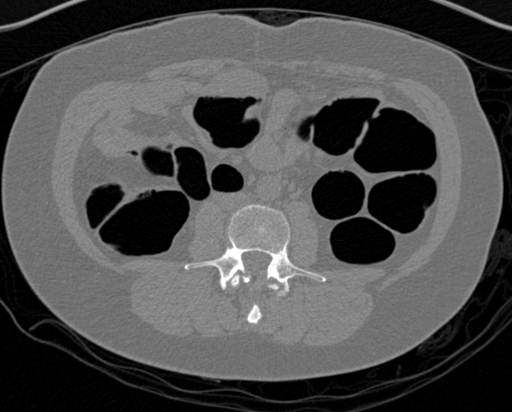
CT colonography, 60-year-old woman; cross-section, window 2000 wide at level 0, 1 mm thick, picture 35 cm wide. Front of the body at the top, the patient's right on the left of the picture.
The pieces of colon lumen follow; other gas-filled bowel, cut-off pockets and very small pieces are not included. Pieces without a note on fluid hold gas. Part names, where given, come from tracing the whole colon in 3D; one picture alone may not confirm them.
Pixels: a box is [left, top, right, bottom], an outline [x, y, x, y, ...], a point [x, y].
Patient prone: fluid settles along the anterior wall.
Height: about 4 cm above the iliac crests. Colon lumen: 7 pieces.
1. Colon, on the patient's right: outline [110, 185, 119, 187, 118, 189, 122, 193, 121, 198, 102, 219, 94, 227, 92, 227, 87, 213, 87, 201, 93, 194, 93, 191, 99, 187, 105, 188]; 1.7 cm wide.
2. Colon, on the patient's right: [100, 190, 188, 255]; 3.8 cm wide.
3. Colon, near the midline: [194, 77, 265, 147]; 3.3 cm wide; fluid fills about 35%, not tagged, about 40 HU, up to 16 mm deep, fluid at [200, 77, 265, 100].
4. Colon, on the patient's left: outline [364, 98, 378, 101, 371, 119, 377, 118, 382, 109, 391, 108, 411, 115, 430, 130, 435, 149, 430, 166, 378, 172, 365, 169, 354, 154, 369, 129, 367, 119, 353, 145, 339, 154, 329, 153, 314, 143, 312, 122, 308, 134, 300, 135, 301, 125, 325, 106, 341, 99]; 4.0 cm wide.
5. Colon, on the patient's left: [312, 171, 363, 219]; 3.2 cm wide.
6. Colon, on the patient's left: [330, 217, 394, 263]; 3.1 cm wide.
7. Colon, on the patient's left: [368, 173, 435, 232]; 3.4 cm wide.